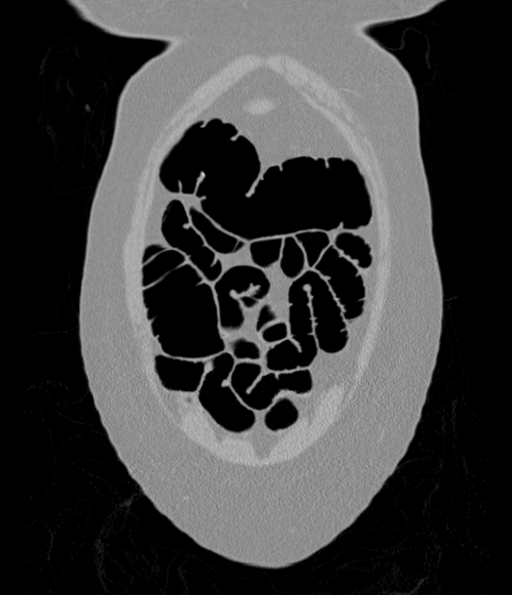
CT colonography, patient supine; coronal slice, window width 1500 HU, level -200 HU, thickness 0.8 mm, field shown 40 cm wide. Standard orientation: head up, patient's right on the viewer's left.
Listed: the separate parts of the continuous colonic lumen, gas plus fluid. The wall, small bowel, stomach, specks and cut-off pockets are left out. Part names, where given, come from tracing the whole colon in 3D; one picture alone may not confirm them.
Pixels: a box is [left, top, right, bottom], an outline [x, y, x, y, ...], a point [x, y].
3 separate pieces of colon lumen.
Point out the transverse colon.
Across the midline, outline [212, 120, 233, 126, 236, 132, 229, 139, 235, 141, 242, 136, 254, 148, 259, 169, 244, 194, 246, 198, 255, 193, 269, 168, 277, 166, 281, 172, 282, 164, 288, 160, 322, 159, 327, 169, 331, 158, 348, 160, 355, 165, 368, 196, 367, 223, 344, 227, 341, 220, 329, 229, 301, 228, 250, 239, 223, 227, 204, 211, 202, 201, 207, 197, 197, 195, 206, 176, 203, 170, 195, 179, 192, 193, 182, 191, 180, 179, 178, 191, 171, 191, 160, 177, 164, 161, 185, 133, 197, 123, 201, 122, 199, 127, 204, 128], 5.2 cm wide, gas only.
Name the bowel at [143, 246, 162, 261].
Cecum, 0.6 cm wide, filled with gas.
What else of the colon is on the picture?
Cecum, on the patient's right, [143, 250, 223, 356], 4.8 cm wide, gas-filled, no fluid.